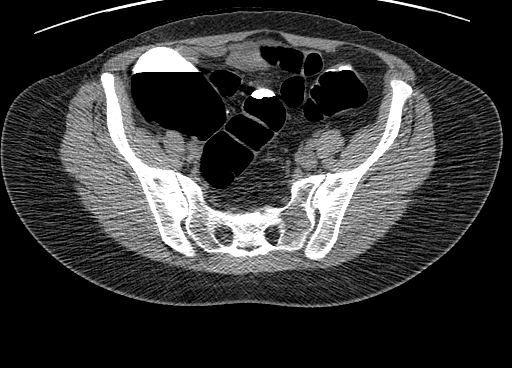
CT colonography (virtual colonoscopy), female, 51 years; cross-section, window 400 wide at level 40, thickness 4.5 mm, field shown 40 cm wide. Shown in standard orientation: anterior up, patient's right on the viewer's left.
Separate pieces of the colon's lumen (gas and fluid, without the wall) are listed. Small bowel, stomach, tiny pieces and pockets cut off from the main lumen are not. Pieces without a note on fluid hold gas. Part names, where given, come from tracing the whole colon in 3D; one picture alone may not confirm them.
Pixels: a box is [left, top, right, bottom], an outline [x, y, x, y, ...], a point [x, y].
The fluid lies against the anterior wall of the bowel, so the patient is prone.
The slice lies about 7 cm below the top of the iliac crests. The open lumen of the colon shows in 6 places.
| Part | Side | Place | Width | Content |
| --- | --- | --- | --- | --- |
| cecum | on the patient's right | [133, 48, 224, 138] | 5.1 cm | 20% of it is fluid, contrast-tagged, about 1560 HU, up to 22 mm deep, fluid at [135, 48, 198, 75] |
| sigmoid colon | on the patient's right | outline [221, 132, 248, 151, 251, 157, 240, 171, 231, 167, 226, 168, 224, 171, 231, 179, 227, 184, 217, 186, 216, 183, 210, 182, 204, 174, 203, 156, 206, 144] | 2.6 cm | gas |
| sigmoid colon | near the midline | outline [240, 115, 270, 133, 270, 136, 267, 140, 260, 144, 257, 148, 254, 148, 236, 133, 230, 131, 227, 128, 229, 122, 236, 116] | 1.6 cm | gas |
| sigmoid colon | near the midline | outline [258, 90, 267, 90, 272, 92, 284, 110, 283, 121, 276, 129, 256, 114, 245, 109, 246, 101] | 2.1 cm | about 15% fluid, tagged bright, near 2500 HU, up to 9 mm deep, fluid at [252, 90, 274, 100] |
| sigmoid colon | on the patient's left | [305, 101, 320, 119] | 0.9 cm | gas |
| sigmoid colon | on the patient's left | outline [342, 66, 348, 67, 355, 77, 357, 96, 359, 97, 364, 92, 365, 97, 359, 104, 341, 106, 327, 114, 311, 92, 316, 86, 320, 91, 322, 89, 320, 78, 325, 73] | 2.8 cm | fluid fills about 5%, tagged (580 HU), up to 5 mm deep, fluid at [336, 66, 350, 71] |